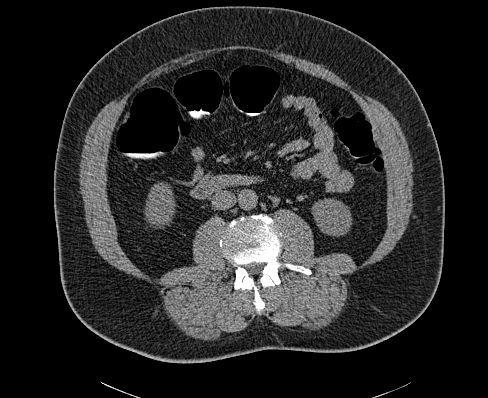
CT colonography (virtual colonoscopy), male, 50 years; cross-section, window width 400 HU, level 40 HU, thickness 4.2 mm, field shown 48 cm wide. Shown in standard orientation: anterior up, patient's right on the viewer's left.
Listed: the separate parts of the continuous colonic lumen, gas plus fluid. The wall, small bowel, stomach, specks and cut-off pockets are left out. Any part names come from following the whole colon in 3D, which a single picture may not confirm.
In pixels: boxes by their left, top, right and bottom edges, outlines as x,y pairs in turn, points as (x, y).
Patient supine (face up): fluid settles along the posterior wall.
Height: about 5 cm above the iliac crests. The open lumen of the colon shows in 6 places.
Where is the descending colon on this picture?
On the patient's left, outline (342,118,347,120,348,125,350,124,349,121,351,123,352,121,355,124,360,124,365,121,367,122,370,127,366,131,371,134,371,142,373,147,379,151,369,151,358,155,353,154,351,148,340,138,340,134,345,132,348,128,347,123,344,123,339,129,335,128,337,121), 2.3 cm wide, no fluid; on the patient's left, (l=359, t=156, r=373, b=162), 0.5 cm wide, gas only; on the patient's left, (l=375, t=158, r=382, b=169), 0.7 cm wide, filled with gas.
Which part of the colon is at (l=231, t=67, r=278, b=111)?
Transverse colon, 3.5 cm wide, gas, with bright residue at its wall.
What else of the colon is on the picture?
Cecum near the ascending colon, on the patient's right, (l=118, t=90, r=177, b=157), 3.8 cm wide, about 5% fluid, tagged bright, near 220 HU, up to 9 mm deep, fluid at (l=123, t=149, r=162, b=157).
Transverse colon, on the patient's right, (l=175, t=71, r=221, b=116), 3.8 cm wide, about 10% fluid, tagged bright, near 420 HU, up to 11 mm deep, fluid at (l=190, t=106, r=209, b=116).